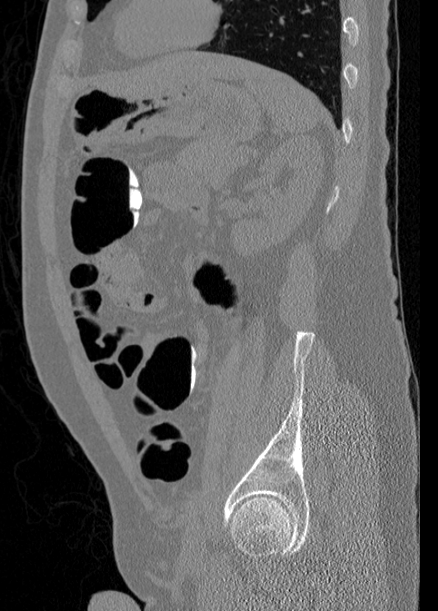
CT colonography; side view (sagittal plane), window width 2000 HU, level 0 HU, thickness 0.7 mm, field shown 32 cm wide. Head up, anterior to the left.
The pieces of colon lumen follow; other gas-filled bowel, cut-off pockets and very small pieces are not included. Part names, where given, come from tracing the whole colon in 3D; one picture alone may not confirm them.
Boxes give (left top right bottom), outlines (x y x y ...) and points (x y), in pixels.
The fluid lies against the posterior wall of the bowel, so the patient is supine (lying on the back).
The plane lies 7 cm left of the midline. 6 separate pieces of colon lumen.
1. Transverse colon: (71 158 140 253); 3.9 cm wide; about 10% fluid, tagged (1080 HU), up to 9 mm deep, fluid at (128 169 140 229).
2. Sigmoid colon: (135 397 152 413); 0.7 cm wide; gas only.
3. Sigmoid colon: (138 337 195 409); 3.7 cm wide; about 5% fluid, tagged bright, near 940 HU, up to 4 mm deep, fluid at (190 346 195 385).
4. Sigmoid colon: (141 442 189 481); 2.1 cm wide; gas only.
5. Sigmoid colon: (151 423 179 439); 1.1 cm wide; no fluid.
6. Descending colon: (194 264 233 307); 2.0 cm wide; gas only.